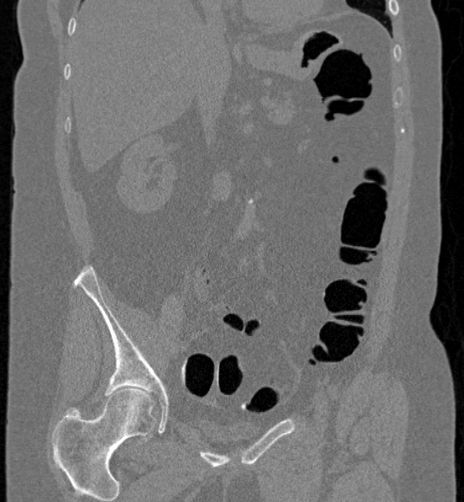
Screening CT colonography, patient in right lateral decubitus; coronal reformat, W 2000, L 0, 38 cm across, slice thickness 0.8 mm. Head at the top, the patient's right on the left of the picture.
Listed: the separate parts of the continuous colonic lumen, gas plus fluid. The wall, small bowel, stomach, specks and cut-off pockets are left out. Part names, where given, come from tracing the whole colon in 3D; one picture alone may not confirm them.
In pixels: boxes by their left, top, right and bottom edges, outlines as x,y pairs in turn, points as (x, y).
Colon lumen: 10 pieces.
| Part | Side | Place | Width | Content |
| --- | --- | --- | --- | --- |
| sigmoid colon | on the patient's right | (l=181, t=354, r=213, b=395) | 2.3 cm | fluid fills about 5%, contrast-tagged, about 560 HU, up to 5 mm deep, fluid at (l=181, t=368, r=186, b=379) |
| sigmoid colon | near the midline | (l=219, t=356, r=241, b=393) | 1.7 cm | gas-filled; some tagged residue lies along the wall |
| sigmoid colon | near the midline | outline (263,388,269,388,274,391,276,400,275,403,265,410,258,411,259,410,256,410,255,407,253,409,248,409,247,406,251,403,253,397,259,390) | 1.6 cm | filled with gas |
| sigmoid colon | on the patient's left | outline (327,322,334,322,341,326,360,327,362,329,361,335,355,332,358,342,357,345,351,353,338,361,318,360,314,355,313,349,318,346,325,353,329,353,328,347,320,339,322,327) | 2.4 cm | gas-filled, no fluid |
| left colic (splenic) flexure | on the patient's left | (l=314, t=50, r=370, b=97) | 3.6 cm | gas only |
| junction of the sigmoid and descending colon | on the patient's left | (l=325, t=279, r=365, b=312) | 2.4 cm | gas only |
| left colic (splenic) flexure | on the patient's left | outline (341,100,347,102,362,101,362,105,358,110,350,113,334,112,332,114,333,118,328,120,326,118,326,114,330,111,330,103,333,101) | 0.9 cm | gas only |
| sigmoid colon near the descending colon | on the patient's left | (l=336, t=315, r=362, b=323) | 0.5 cm | gas-filled, no fluid |
| descending colon near the sigmoid colon | on the patient's left | (l=340, t=247, r=369, b=264) | 1.1 cm | gas only |
| descending colon | on the patient's left | (l=341, t=170, r=386, b=248) | 3.2 cm | gas-filled, no fluid |